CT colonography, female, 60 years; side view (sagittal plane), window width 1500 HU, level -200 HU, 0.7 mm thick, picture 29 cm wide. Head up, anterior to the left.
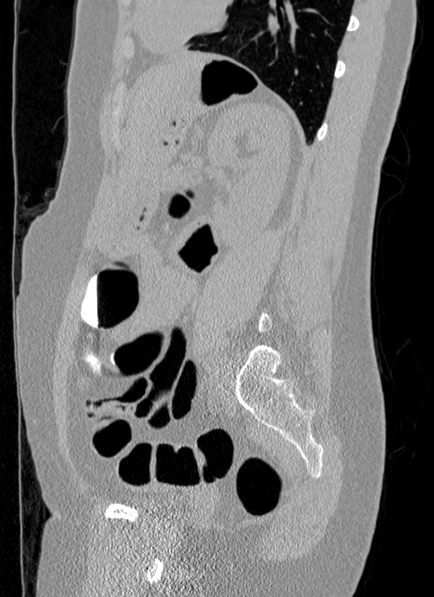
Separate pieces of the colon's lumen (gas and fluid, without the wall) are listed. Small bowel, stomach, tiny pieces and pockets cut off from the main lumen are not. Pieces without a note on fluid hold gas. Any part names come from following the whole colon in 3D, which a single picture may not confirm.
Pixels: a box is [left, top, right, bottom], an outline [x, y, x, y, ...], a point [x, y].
Patient prone (face down): fluid settles along the anterior wall.
The plane lies 4 cm left of the midline. 8 separate pieces of colon lumen.
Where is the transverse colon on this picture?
[81, 271, 137, 327], 3.4 cm wide, 25% of it is fluid, tagged bright, near 1150 HU, up to 13 mm deep, fluid at [81, 275, 100, 325]; [115, 334, 161, 374], 2.0 cm wide; [169, 195, 189, 216], 1.1 cm wide.
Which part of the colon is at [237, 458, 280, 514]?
Rectosigmoid region, 2.9 cm wide.
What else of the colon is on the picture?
Sigmoid colon, [93, 420, 130, 456], 1.8 cm wide.
Sigmoid colon, [119, 444, 150, 484], 2.0 cm wide.
Sigmoid colon, [156, 444, 199, 484], 2.1 cm wide.
Sigmoid colon, [197, 430, 232, 482], 2.0 cm wide.